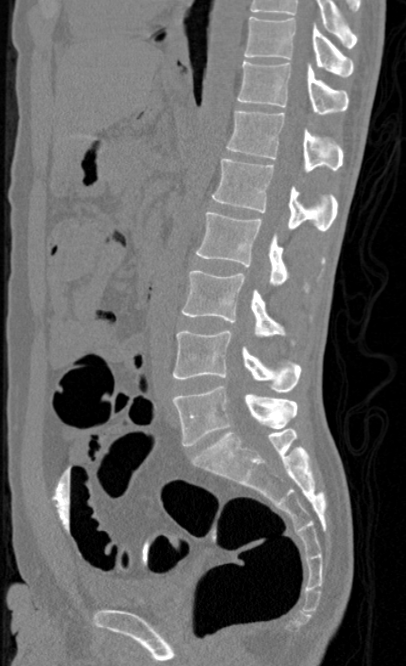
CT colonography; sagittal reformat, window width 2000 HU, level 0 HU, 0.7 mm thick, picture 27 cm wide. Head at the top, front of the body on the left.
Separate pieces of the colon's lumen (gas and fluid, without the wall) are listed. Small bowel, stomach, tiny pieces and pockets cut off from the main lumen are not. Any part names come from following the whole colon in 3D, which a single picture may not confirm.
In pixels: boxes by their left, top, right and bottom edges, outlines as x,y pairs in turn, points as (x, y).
Position: prone (face down), as the fluid layers on the anterior side.
The plane lies in the midline. 6 separate pieces of colon lumen.
Transverse colon at (l=53, t=355, r=113, b=427): 2.8 cm wide, gas only. Sigmoid colon at outline (67,467,80,467,85,472,86,479,82,483,88,493,86,505,92,510,89,517,96,521,95,529,105,532,109,538,103,553,109,555,113,547,116,548,112,568,102,569,89,562,62,524,53,496): 2.1 cm wide, about 25% fluid, tagged bright, near 800 HU, up to 13 mm deep, fluid at (l=53, t=467, r=72, b=531). Sigmoid colon at outline (131,433,142,433,151,438,150,449,138,466,131,470,126,488,120,495,111,496,104,489,98,472,114,442): 2.2 cm wide, no fluid. Sigmoid colon at outline (159,536,165,537,170,546,176,552,180,551,182,542,186,543,188,547,184,556,177,560,172,567,164,571,154,571,149,567,150,548): 1.8 cm wide, gas, with bright residue at its wall. Sigmoid colon at (l=162, t=480, r=217, b=536): 2.8 cm wide, no fluid. Rectum near the sigmoid colon at outline (235,498,250,498,281,519,284,529,280,535,294,544,300,560,298,597,285,613,275,618,233,622,199,636,195,632,194,614,199,582,217,566,243,566,245,561,239,555,267,539,260,536,231,550,218,543,219,519,226,504): 4.2 cm wide, gas only.